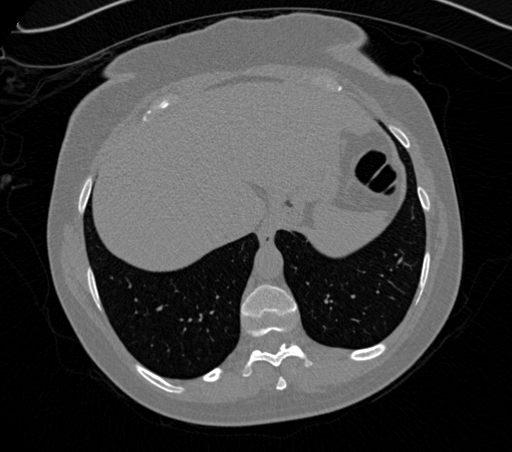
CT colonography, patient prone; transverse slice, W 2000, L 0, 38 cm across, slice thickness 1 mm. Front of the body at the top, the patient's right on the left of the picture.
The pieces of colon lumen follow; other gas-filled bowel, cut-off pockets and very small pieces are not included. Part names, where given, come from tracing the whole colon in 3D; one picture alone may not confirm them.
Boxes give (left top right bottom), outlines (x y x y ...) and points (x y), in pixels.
The slice lies about 17 cm above the top of the iliac crests. 2 separate pieces of colon lumen.
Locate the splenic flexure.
On the patient's left, outline (370 151 379 152 383 154 385 159 384 162 372 174 368 181 364 183 359 179 355 171 360 160), 1.4 cm wide, gas-filled, no fluid; on the patient's left, outline (387 165 395 173 394 179 383 190 373 190 369 186 370 182), 1.1 cm wide, no fluid.
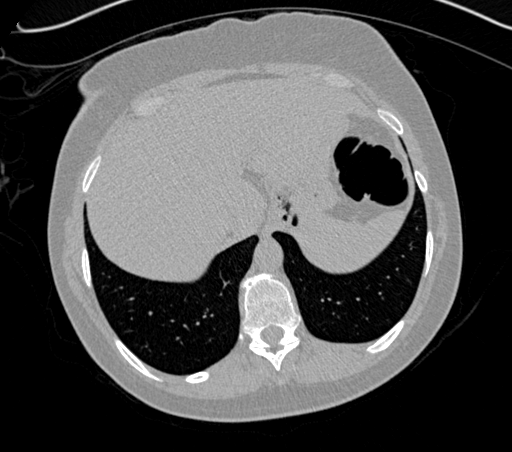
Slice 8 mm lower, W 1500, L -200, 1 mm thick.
Colon lumen: one piece.
1. Splenic flexure, on the patient's left: (334 138 407 204); 3.4 cm wide; gas-filled, no fluid.
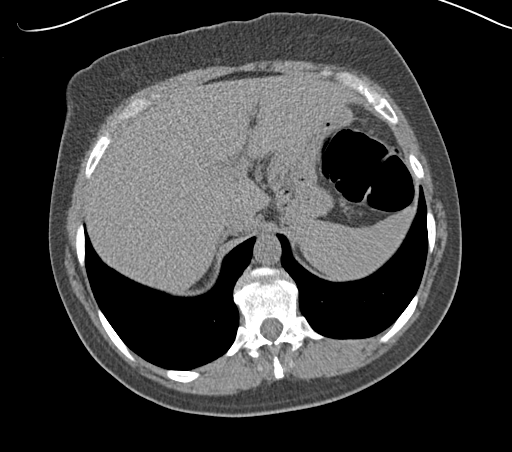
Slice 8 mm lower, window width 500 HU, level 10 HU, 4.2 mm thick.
One piece of colon lumen.
1. Splenic flexure, on the patient's left: outline (342 131 362 134 383 147 381 156 376 158 374 171 392 157 401 162 412 188 406 205 395 210 373 206 368 198 373 193 371 183 360 199 348 199 336 186 342 178 338 176 333 180 329 169 325 174 324 156 335 136); 3.5 cm wide; gas-filled, no fluid.